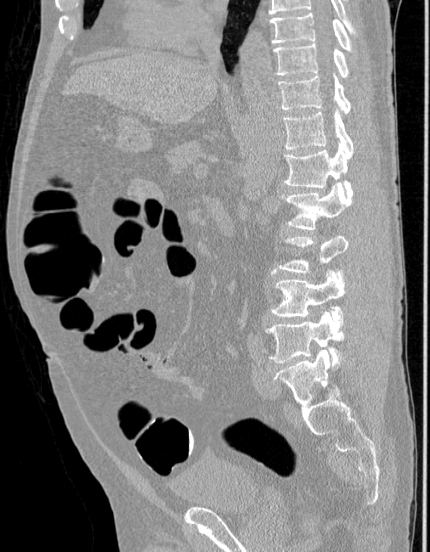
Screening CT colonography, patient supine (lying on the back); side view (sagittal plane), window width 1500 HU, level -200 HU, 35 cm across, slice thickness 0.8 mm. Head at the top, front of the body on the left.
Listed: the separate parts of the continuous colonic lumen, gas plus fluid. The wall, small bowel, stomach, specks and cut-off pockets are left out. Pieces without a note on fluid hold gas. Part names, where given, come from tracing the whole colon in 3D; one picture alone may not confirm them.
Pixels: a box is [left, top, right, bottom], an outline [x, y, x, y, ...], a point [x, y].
The plane lies in the midline. Colon lumen: 5 pieces.
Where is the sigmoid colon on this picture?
[119, 402, 149, 438], 2.1 cm wide; [136, 418, 193, 474], 3.6 cm wide, fluid fills about 5%, tagged (840 HU), up to 5 mm deep, fluid at [188, 430, 193, 453].
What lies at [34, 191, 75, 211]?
Transverse colon, 1.6 cm wide.
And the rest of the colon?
Transverse colon, [24, 212, 100, 302], 3.9 cm wide.
Rectum near the sigmoid colon, outline [249, 418, 257, 419, 274, 430, 290, 447, 294, 463, 286, 476, 253, 456, 236, 449, 225, 438, 228, 428], 2.8 cm wide.